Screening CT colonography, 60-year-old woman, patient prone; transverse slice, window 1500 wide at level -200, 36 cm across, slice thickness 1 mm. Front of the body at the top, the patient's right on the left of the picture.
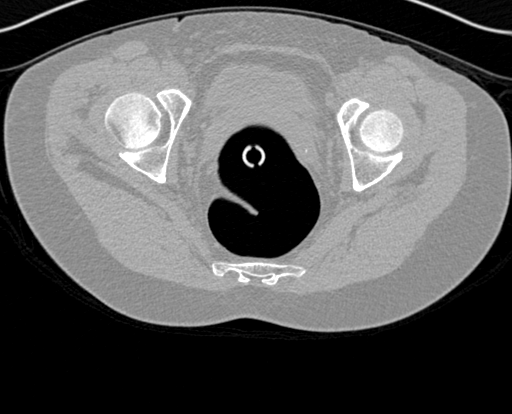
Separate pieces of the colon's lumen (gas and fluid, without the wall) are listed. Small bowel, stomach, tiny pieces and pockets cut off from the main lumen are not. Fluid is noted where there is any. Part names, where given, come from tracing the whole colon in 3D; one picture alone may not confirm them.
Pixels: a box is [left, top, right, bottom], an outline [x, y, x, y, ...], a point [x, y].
The slice lies about 11 cm below the iliac crests. Colon lumen: one piece.
1. Rectum near the sigmoid colon, near the midline: [208, 127, 319, 257] (less an island that is not lumen, at outline [249, 143, 252, 145, 255, 143, 259, 144, 266, 153, 266, 158, 263, 164, 261, 166, 258, 166, 256, 163, 252, 169, 247, 167, 241, 160, 241, 152, 243, 148]); 4.4 cm wide; gas-filled; some tagged residue lies along the wall.